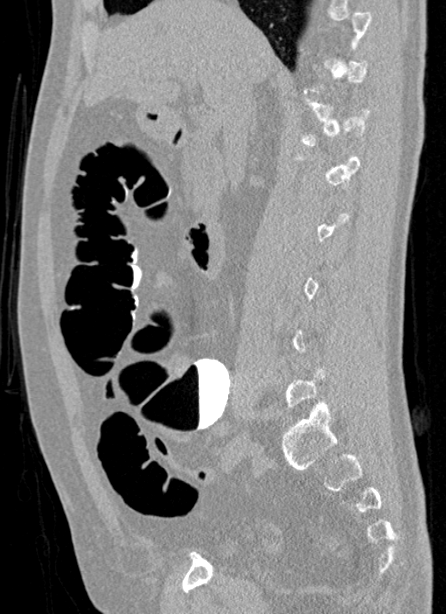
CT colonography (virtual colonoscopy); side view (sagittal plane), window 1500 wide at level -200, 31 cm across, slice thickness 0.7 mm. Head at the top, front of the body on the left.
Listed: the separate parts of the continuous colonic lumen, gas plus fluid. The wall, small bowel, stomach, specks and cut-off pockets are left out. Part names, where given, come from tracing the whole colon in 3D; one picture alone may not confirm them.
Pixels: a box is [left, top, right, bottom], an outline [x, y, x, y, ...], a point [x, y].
Patient supine: fluid settles along the back wall.
The plane lies 3 cm right of the midline. The open lumen of the colon shows in 6 places.
| Part | Place | Width | Content |
| --- | --- | --- | --- |
| transverse colon running into the right colic (hepatic) flexure | outline [107, 144, 136, 149, 167, 193, 139, 206, 134, 191, 146, 176, 131, 188, 124, 176, 116, 179, 123, 200, 112, 195, 114, 208, 106, 211, 125, 234, 109, 237, 133, 247, 135, 262, 125, 264, 135, 265, 140, 276, 135, 287, 110, 285, 127, 289, 138, 302, 120, 348, 95, 360, 111, 367, 93, 375, 70, 353, 60, 322, 64, 311, 82, 307, 66, 301, 74, 268, 99, 264, 77, 256, 79, 242, 89, 239, 75, 230, 85, 223, 79, 220, 85, 209, 75, 207, 72, 191, 80, 186, 78, 175, 87, 174, 82, 160] | 3.8 cm | a little fluid, tagged (1100 HU), up to 8 mm deep, fluid at [130, 252, 135, 262], [130, 264, 140, 287] and [131, 295, 138, 306] |
| sigmoid colon | outline [117, 412, 132, 418, 138, 428, 137, 436, 142, 435, 145, 440, 148, 458, 140, 468, 154, 461, 164, 469, 163, 493, 172, 479, 196, 490, 196, 500, 185, 514, 144, 514, 129, 506, 113, 487, 99, 458, 98, 445, 101, 426] | 3.1 cm | no fluid |
| ascending colon near the cecum | [119, 362, 166, 404] | 2.3 cm | gas-filled, no fluid |
| ascending colon | outline [159, 314, 168, 319, 167, 321, 170, 327, 168, 329, 170, 333, 168, 340, 165, 345, 153, 352, 140, 352, 132, 346, 133, 337, 139, 330, 147, 326, 159, 327, 160, 325, 152, 319, 154, 315] | 1.7 cm | filled with gas |
| cecum near the ascending colon | [142, 363, 230, 430] | 3.7 cm | about 45% fluid, tagged bright, near 1020 HU, up to 25 mm deep, fluid at [195, 363, 230, 429] |
| right colic (hepatic) flexure running into the ascending colon | [146, 203, 166, 217] | 0.8 cm | filled with gas |